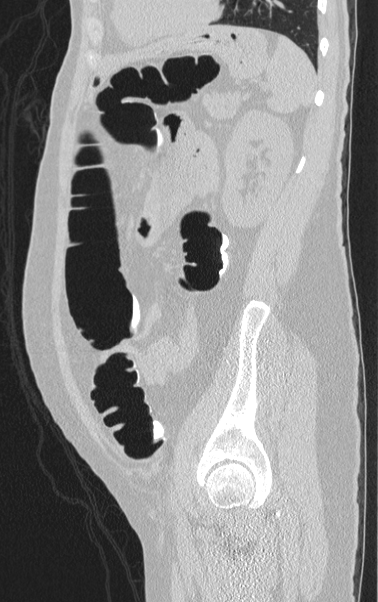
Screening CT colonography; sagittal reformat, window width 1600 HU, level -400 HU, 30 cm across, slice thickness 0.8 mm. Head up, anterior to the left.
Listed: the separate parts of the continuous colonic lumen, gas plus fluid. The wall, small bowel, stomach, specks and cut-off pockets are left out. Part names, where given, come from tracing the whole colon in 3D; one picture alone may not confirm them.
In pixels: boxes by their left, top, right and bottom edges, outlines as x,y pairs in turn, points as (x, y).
The fluid lies against the back wall of the bowel, so the patient is supine.
The plane lies 7 cm left of the midline. The open lumen of the colon shows in 5 places.
Colonic loop at (l=66, t=168, r=139, b=349): 4.7 cm wide, a little fluid, tagged (1070 HU), up to 9 mm deep, fluid at (l=129, t=298, r=139, b=331). Colonic loop at (l=76, t=146, r=100, b=165): 1.4 cm wide, gas only. Colonic loop at outline (117,353,123,353,132,362,124,370,135,372,132,386,142,390,147,414,162,428,162,435,151,443,162,442,146,457,129,456,125,445,115,437,114,433,125,425,124,422,106,425,104,418,116,412,119,406,111,405,99,412,95,399,91,397,91,392,97,387,94,381,97,369): 2.8 cm wide, 5% of it is fluid, tagged bright, near 2200 HU, up to 10 mm deep, fluid at (l=150, t=421, r=162, b=440). Colonic loop at outline (186,56,192,57,196,66,199,57,210,56,218,65,216,75,181,100,161,103,147,95,123,96,121,103,149,106,155,121,149,130,155,133,155,143,150,146,117,140,101,121,105,112,97,104,99,93,108,87,112,89,113,76,128,68,134,69,141,79,143,69,154,68,168,86,163,73,165,62): 3.1 cm wide, gas only. Colonic loop at (l=180, t=212, r=228, b=290): 3.0 cm wide, 10% of it is fluid, tagged (1820 HU), up to 9 mm deep, fluid at (l=218, t=233, r=228, b=277).